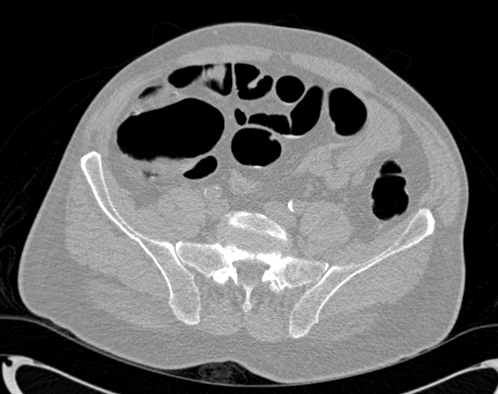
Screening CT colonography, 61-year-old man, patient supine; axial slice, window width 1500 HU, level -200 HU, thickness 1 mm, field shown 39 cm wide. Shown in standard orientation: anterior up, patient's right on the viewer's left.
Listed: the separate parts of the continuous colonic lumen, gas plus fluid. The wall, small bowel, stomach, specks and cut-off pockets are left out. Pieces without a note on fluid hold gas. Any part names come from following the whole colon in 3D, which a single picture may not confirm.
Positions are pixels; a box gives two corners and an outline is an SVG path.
The slice lies about 5 cm below the iliac crests. The open lumen of the colon shows in 4 places.
Cecum, on the patient's right, at x1=117 y1=99 x2=223 y2=159: 4.4 cm wide. Sigmoid colon, near the midline, at x1=232 y1=129 x2=280 y2=165: 2.8 cm wide. Sigmoid colon, on the patient's left, at x1=329 y1=88 x2=366 y2=134: 2.6 cm wide. Sigmoid-descending junction, on the patient's left, at x1=372 y1=161 x2=407 y2=218: 2.4 cm wide.
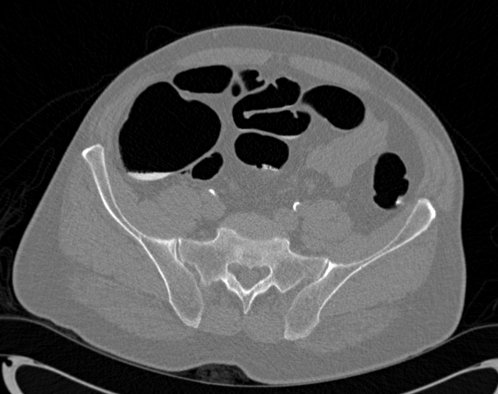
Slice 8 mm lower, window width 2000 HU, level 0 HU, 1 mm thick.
The open lumen of the colon shows in 4 places.
Cecum, on the patient's right, at x1=119 y1=82 x2=220 y2=179: 6.0 cm wide, about 5% fluid, tagged bright, near 640 HU, up to 9 mm deep, fluid at x1=127 y1=169 x2=171 y2=179. Sigmoid colon, near the midline, at x1=235 y1=133 x2=287 y2=167: 2.4 cm wide, gas-filled; some tagged residue lies along the wall. Sigmoid colon, on the patient's left, at x1=303 y1=86 x2=364 y2=128: 2.8 cm wide. Sigmoid-descending junction, on the patient's left, at x1=374 y1=153 x2=407 y2=207: 2.3 cm wide.
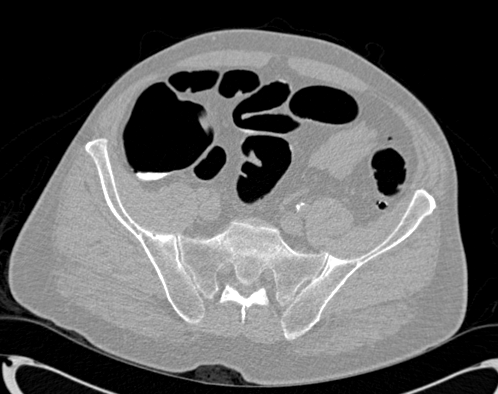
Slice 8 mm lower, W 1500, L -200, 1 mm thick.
The open lumen of the colon shows in 4 places.
Cecum, on the patient's right, at x1=123 y1=83 x2=212 y2=179: 5.8 cm wide, about 5% fluid, tagged bright, near 660 HU, up to 7 mm deep, fluid at x1=135 y1=171 x2=170 y2=179. Sigmoid colon, near the midline, at x1=237 y1=136 x2=290 y2=202: 2.4 cm wide. Sigmoid colon, on the patient's left, at x1=290 y1=86 x2=357 y2=123: 2.7 cm wide. Sigmoid-descending junction, on the patient's left, at x1=372 y1=149 x2=405 y2=194: 2.1 cm wide.